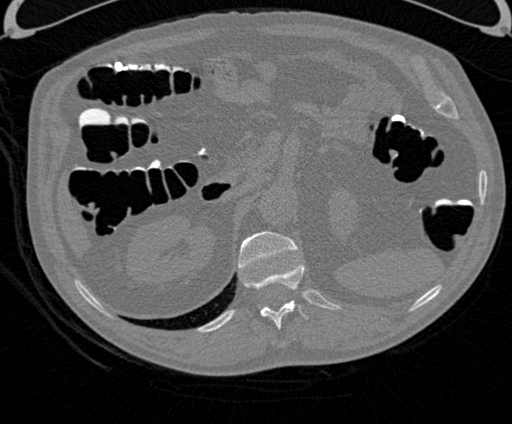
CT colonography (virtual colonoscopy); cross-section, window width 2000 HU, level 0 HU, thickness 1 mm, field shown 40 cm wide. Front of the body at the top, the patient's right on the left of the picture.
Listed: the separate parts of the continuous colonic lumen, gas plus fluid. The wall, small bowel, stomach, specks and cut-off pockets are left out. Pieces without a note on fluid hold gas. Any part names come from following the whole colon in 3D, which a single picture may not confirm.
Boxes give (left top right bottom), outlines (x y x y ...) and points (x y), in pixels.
Patient prone (lying on the front): fluid settles along the front wall.
The slice lies about 11 cm above the iliac crests. Colon lumen: 7 pieces.
1. Ascending colon, on the patient's right: outline (154 160 158 160 162 167 160 176 166 201 152 202 134 214 128 205 119 222 106 225 112 229 110 233 98 234 96 216 100 207 96 207 94 201 86 205 80 203 70 191 69 181 74 168 89 168 102 177 108 172 118 176 126 169 147 167); 3.2 cm wide; fluid fills about 5%, contrast-tagged, about 740 HU, fluid at (126 160 162 173).
2. Transverse colon, on the patient's right: (78 62 190 105); 2.7 cm wide; about 15% fluid, tagged (750 HU), up to 9 mm deep, fluid at (105 62 184 73).
3. Transverse colon running into the right colic (hepatic) flexure, on the patient's right: (81 108 148 162); 3.0 cm wide; about 30% fluid, tagged bright, near 860 HU, up to 16 mm deep, fluid at (81 108 144 128).
4. Ascending colon near the right colic (hepatic) flexure, on the patient's right: outline (166 169 171 170 184 187 185 192 182 195 174 198 172 197 164 172); 1.1 cm wide.
5. Right colic (hepatic) flexure running into the ascending colon, on the patient's right: outline (179 163 189 163 195 167 197 172 196 181 191 186 186 183 174 167 176 164); 1.3 cm wide.
6. Transverse colon, on the patient's left: outline (394 115 403 116 406 122 403 126 418 131 418 136 423 141 427 137 436 141 436 145 430 151 432 162 439 151 443 155 438 165 426 166 411 181 399 180 395 176 399 169 398 166 393 166 399 155 396 149 387 150 388 162 382 162 373 153 381 119 387 118 384 127 387 133 392 126 390 118); 2.5 cm wide; 5% of it is fluid, contrast-tagged, about 2260 HU, up to 9 mm deep, fluid at (390 115 406 125).
7. Descending colon, on the patient's left: (423 200 472 250); 2.6 cm wide; 15% of it is fluid, contrast-tagged, about 920 HU, up to 6 mm deep, fluid at (434 200 471 207).